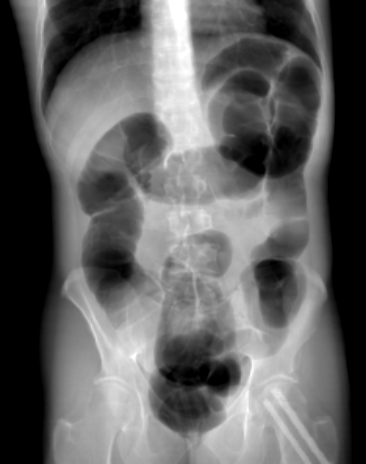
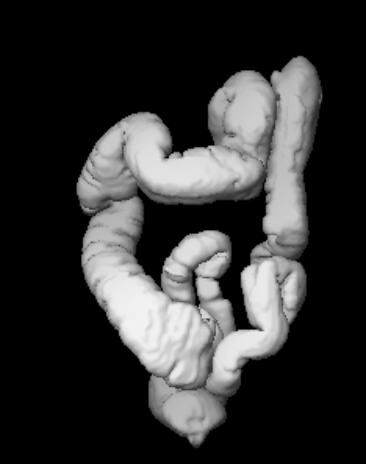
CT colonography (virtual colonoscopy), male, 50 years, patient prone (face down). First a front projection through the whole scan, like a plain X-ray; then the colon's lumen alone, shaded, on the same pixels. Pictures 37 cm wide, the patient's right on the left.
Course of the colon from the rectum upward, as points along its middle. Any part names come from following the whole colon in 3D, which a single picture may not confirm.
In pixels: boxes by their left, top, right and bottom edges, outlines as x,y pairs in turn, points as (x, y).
Rectum: (199, 437), (194, 413), (163, 398), (167, 384).
Rectosigmoid region: (167, 384), (198, 396), (217, 383).
Sigmoid colon: (217, 383), (190, 360), (191, 346), (223, 340), (214, 306), (208, 270), (215, 241), (184, 257), (178, 290), (172, 326), (172, 364), (207, 373), (230, 374), (224, 378), (240, 346), (275, 335), (263, 300), (271, 268), (293, 287), (288, 306).
Junction of the sigmoid and descending colon: (288, 306), (275, 306), (272, 277), (270, 263).
Descending colon: (270, 263), (287, 241), (291, 222), (286, 190), (290, 153), (298, 114), (301, 95).
Splenic flexure: (301, 95), (299, 77), (295, 111).
Transverse colon: (295, 111), (284, 146), (253, 153), (236, 122), (242, 89), (256, 108), (251, 143), (246, 179), (216, 173), (177, 182), (148, 164), (146, 148).
Right colic (hepatic) flexure: (146, 148), (134, 133), (114, 153).
Ascending colon: (114, 153), (100, 186), (118, 209), (112, 242), (108, 268), (126, 289), (134, 293).
Upper cecum or lowest ascending colon: (134, 293), (159, 322).
Cecum: (159, 322), (166, 360), (162, 365).
Length along the centre, lowest rectum to cecum: 212 cm. It holds 2,440 mL of gas and 180 mL of fluid. Widest in the ascending colon, 4.3 cm. The splenic flexure is 19 cm and the hepatic flexure 13 cm above the top of the iliac crests. A sigmoid loop reaches 2 cm above the top of the iliac crests.